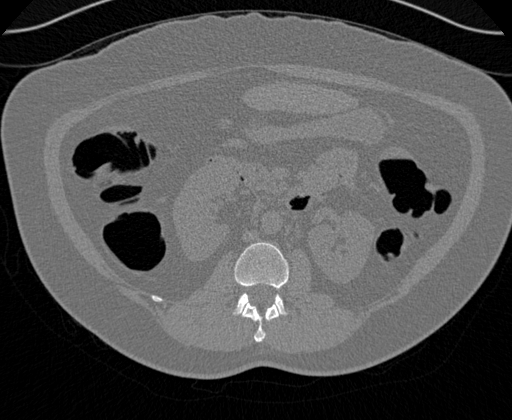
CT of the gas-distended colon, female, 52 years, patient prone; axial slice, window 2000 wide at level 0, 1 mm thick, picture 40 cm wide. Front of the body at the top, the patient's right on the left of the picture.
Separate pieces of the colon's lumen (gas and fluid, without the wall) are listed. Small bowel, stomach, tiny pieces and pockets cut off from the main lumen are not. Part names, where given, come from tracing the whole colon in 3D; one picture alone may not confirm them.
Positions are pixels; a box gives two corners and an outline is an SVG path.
The slice lies about 9 cm above the top of the iliac crests. The open lumen of the colon shows in 6 places.
1. Transverse colon near the right colic (hepatic) flexure, on the patient's right: outline M118 133H135L133 142L137 148L143 143L146 165L140 158L137 168L122 170L106 161L87 177L76 172L73 156L80 143L110 134L129 148L127 140Z; 2.3 cm wide; no fluid.
2. Transverse colon running into the right colic (hepatic) flexure, on the patient's right: x1=101 y1=186 x2=140 y2=201; 1.1 cm wide; gas only.
3. Ascending colon near the right colic (hepatic) flexure, on the patient's right: x1=103 y1=212 x2=164 y2=270; 3.9 cm wide; gas only.
4. Descending colon near the left colic (splenic) flexure, on the patient's left: x1=377 y1=229 x2=402 y2=255; 1.7 cm wide; no fluid.
5. Transverse colon, on the patient's left: outline M384 160L412 161L416 168L423 173L425 178L423 187L433 198L428 209L420 215L414 216L411 207L402 212L394 206L393 199L396 193L389 191L380 170V163Z; 2.7 cm wide; gas-filled, no fluid.
6. Transverse colon, on the patient's left: x1=435 y1=190 x2=450 y2=213; 1.2 cm wide; gas-filled, no fluid.